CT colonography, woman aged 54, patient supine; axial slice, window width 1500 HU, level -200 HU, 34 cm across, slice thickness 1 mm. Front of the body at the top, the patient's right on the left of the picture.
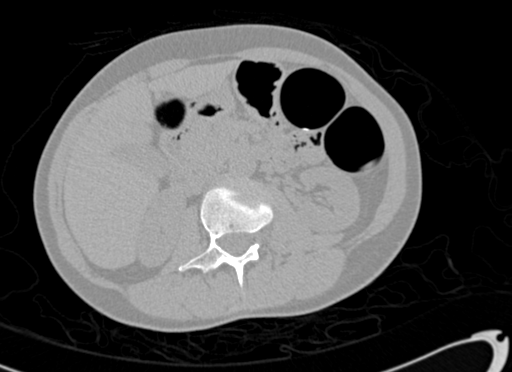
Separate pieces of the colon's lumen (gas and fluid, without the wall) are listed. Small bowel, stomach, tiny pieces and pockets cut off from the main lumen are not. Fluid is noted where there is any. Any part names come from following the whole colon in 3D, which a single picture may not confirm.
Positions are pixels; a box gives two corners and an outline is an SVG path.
The slice lies about 6 cm above the top of the iliac crests. Colon lumen: 3 pieces.
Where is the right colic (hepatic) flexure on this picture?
On the patient's right, x1=157 y1=100 x2=183 y2=127, 1.4 cm wide.
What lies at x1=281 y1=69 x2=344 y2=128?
Transverse colon, 3.8 cm wide.
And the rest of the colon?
Descending colon, on the patient's left, x1=325 y1=107 x2=383 y2=171, 3.5 cm wide.